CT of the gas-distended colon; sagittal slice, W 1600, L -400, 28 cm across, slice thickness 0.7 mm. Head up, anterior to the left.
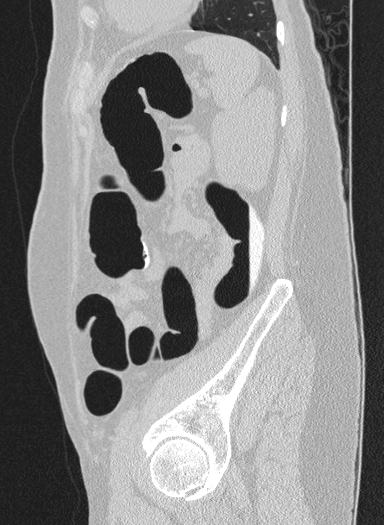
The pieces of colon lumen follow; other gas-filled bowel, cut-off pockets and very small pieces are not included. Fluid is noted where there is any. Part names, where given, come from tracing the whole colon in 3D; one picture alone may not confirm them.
Boxes give (left top right bottom), outlines (x y x y ...) and points (x y), in pixels.
The fluid lies against the posterior wall of the bowel, so the patient is supine (lying on the back).
The plane lies 8 cm left of the midline. 5 separate pieces of colon lumen.
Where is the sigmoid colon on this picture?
(84 371 121 415), 2.6 cm wide.
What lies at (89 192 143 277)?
Transverse colon, 3.6 cm wide, gas, with bright residue at its wall.
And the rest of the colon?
Splenic flexure running into the transverse colon, outline (153 53 165 53 174 60 189 89 191 107 186 115 169 115 151 106 144 87 137 88 143 112 155 122 162 147 161 165 152 171 162 173 164 187 152 200 131 182 115 147 107 140 101 109 111 80 140 57), 3.4 cm wide.
Transverse colon, (103 177 116 188), 0.6 cm wide.
Descending colon near the sigmoid colon, outline (214 183 235 191 251 206 263 228 262 253 253 286 248 287 246 296 231 307 220 305 215 300 215 291 234 265 234 248 242 241 228 233 207 200 207 187), 2.4 cm wide, 25% of it is fluid, tagged bright, near 370 HU, up to 12 mm deep, fluid at (247 205 263 287).